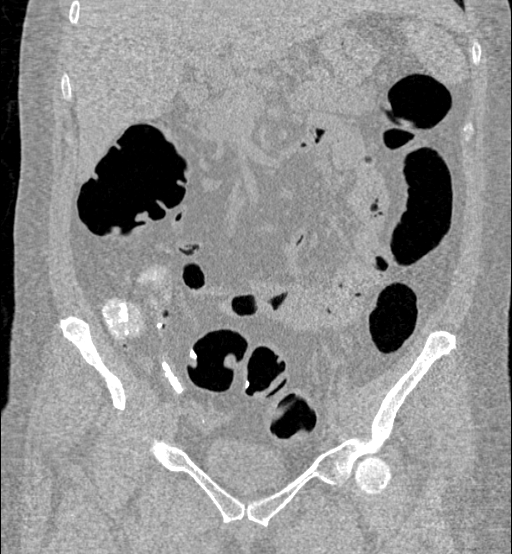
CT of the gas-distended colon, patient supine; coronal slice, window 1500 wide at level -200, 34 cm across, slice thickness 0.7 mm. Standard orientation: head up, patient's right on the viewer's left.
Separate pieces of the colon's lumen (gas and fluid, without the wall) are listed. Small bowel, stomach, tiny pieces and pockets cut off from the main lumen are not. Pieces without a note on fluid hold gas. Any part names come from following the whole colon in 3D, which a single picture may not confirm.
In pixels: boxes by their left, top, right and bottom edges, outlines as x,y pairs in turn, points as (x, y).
10 separate pieces of colon lumen.
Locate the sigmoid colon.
On the patient's right, outline (222,330,237,333,245,340,246,347,239,360,232,351,223,357,222,366,232,371,227,388,214,390,199,386,191,379,188,371,188,367,195,369,198,366,198,356,194,346,208,333), 2.0 cm wide, gas-filled; some tagged residue lies along the wall; near the midline, outline (258,348,266,348,273,352,273,354,277,356,275,359,276,363,279,364,283,362,284,367,269,382,267,387,259,390,256,389,252,394,248,394,246,392,250,385,248,380,248,364,253,352), 2.0 cm wide; near the midline, outline (296,400,303,401,310,411,313,412,312,413,315,416,314,425,309,430,301,425,288,437,279,437,271,430,271,426,283,417), 1.5 cm wide.
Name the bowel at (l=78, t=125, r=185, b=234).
Ascending colon near the right colic (hepatic) flexure, 4.3 cm wide.
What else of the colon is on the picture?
Cecum, on the patient's right, (l=101, t=299, r=145, b=338), 2.4 cm wide, filled with fluid, tagged bright, near 320 HU.
Cecum, on the patient's right, (l=149, t=300, r=161, b=319), 0.4 cm wide, fluid-filled, almost no gas.
Junction of the sigmoid and descending colon, on the patient's left, (l=370, t=284, r=416, b=351), 2.9 cm wide.
Splenic flexure running into the transverse colon, on the patient's left, (l=384, t=129, r=413, b=147), 1.2 cm wide.
Splenic flexure, on the patient's left, (l=388, t=75, r=450, b=127), 3.1 cm wide.
Transverse colon, on the patient's left, (l=391, t=148, r=451, b=264), 3.0 cm wide.